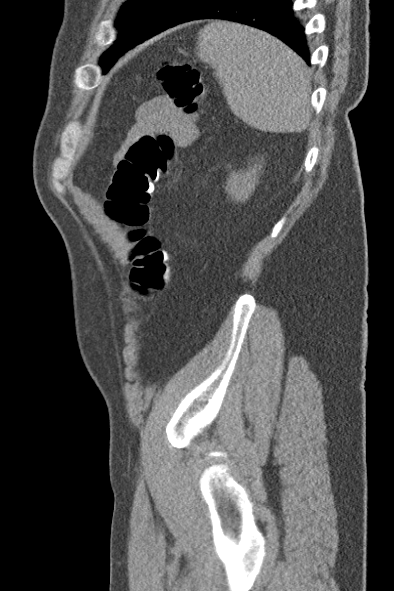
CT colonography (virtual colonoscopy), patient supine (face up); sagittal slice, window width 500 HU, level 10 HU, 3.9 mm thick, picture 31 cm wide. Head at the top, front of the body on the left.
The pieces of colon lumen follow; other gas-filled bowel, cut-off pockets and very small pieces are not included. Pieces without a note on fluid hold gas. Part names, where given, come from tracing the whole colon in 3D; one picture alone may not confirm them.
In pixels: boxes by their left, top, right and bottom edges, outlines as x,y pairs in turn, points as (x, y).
The plane lies 11 cm left of the midline. 5 separate pieces of colon lumen.
1. Descending colon: outline (145,137,150,137,155,142,157,150,164,157,164,168,157,166,154,177,147,171,142,173,147,183,142,193,148,195,148,200,138,201,136,205,146,207,147,217,141,223,130,224,112,216,105,205,114,200,107,194,114,182,114,176,120,170,119,164,122,161,132,166,136,164,126,156,131,147); 2.5 cm wide; gas, with bright residue at its wall.
2. Descending colon: outline (157,252,164,252,167,257,165,260,160,260,157,263,162,265,164,270,167,269,161,272,160,285,145,285,133,280,133,268,144,269,146,267,144,263,134,263,136,260,143,260); 1.5 cm wide; fluid fills about 5%, contrast-tagged, about 300 HU, up to 5 mm deep, fluid at (l=161, t=252, r=167, b=260).
3. Descending colon: (l=139, t=239, r=158, b=252); 1.0 cm wide.
4. Descending colon near the splenic flexure: outline (185,66,187,68,181,70,184,74,188,74,193,71,197,74,197,80,190,84,191,90,194,91,199,86,201,90,179,106,177,101,180,100,182,96,178,94,170,94,165,86,167,78,159,78,158,74,166,68,183,69); 1.8 cm wide.
5. Descending colon: (l=159, t=137, r=171, b=153); 0.7 cm wide.